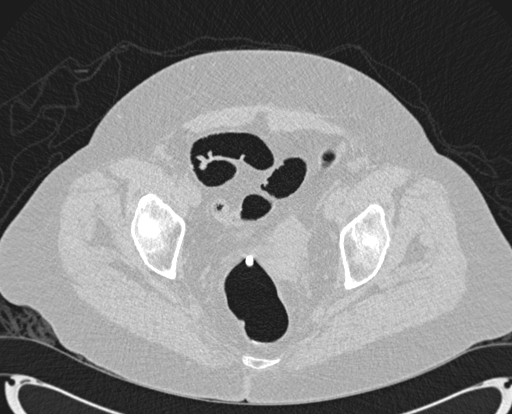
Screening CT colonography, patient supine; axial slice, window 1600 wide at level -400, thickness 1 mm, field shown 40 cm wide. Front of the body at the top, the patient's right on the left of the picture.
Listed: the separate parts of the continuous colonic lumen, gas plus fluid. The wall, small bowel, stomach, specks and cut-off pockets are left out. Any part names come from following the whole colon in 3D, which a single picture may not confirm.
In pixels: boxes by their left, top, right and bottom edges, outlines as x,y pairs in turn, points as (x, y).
The slice lies about 12 cm below the top of the iliac crests. The open lumen of the colon shows in one place.
Rectum, near the midline, at outline (244,259,249,268,255,261,269,277,285,311,286,328,274,340,251,338,247,334,245,321,229,307,226,279): 3.8 cm wide, gas, with bright residue at its wall.